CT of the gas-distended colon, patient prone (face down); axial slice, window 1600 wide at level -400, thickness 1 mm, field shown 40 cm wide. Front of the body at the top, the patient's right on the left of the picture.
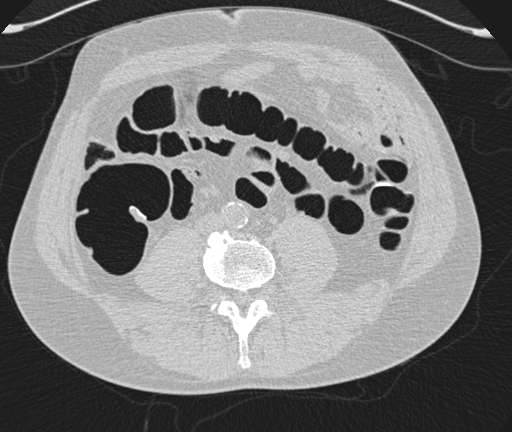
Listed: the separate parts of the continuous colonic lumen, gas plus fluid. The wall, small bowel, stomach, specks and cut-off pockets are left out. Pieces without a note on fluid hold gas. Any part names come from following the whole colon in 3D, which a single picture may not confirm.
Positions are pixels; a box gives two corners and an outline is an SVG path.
Level: at the iliac crests. The open lumen of the colon shows in 6 places.
Ascending colon, on the patient's right, at x1=76 y1=164 x2=169 y2=274: 4.0 cm wide, gas-filled; some tagged residue lies along the wall. Sigmoid colon, on the patient's right, at x1=133 y1=86 x2=174 y2=129: 3.0 cm wide. Sigmoid colon, across the midline, at outline M212 87L226 90L227 98L235 91L239 96L248 93L260 103L262 112L269 107L276 108L284 121L290 118L295 121V136L305 127L321 133L325 151L331 147L333 152L341 149L352 155L354 171L358 164L362 165L359 182L333 179L319 164L317 156L306 159L295 151L293 137L283 145L277 138L269 141L254 132H234L224 123H204L199 117L198 104L202 91Z: 3.0 cm wide. Descending colon near the sigmoid colon, on the patient's left, at x1=371 y1=187 x2=412 y2=213: 1.6 cm wide, gas-filled; some tagged residue lies along the wall. Descending colon, on the patient's left, at x1=380 y1=232 x2=399 y2=249: 1.2 cm wide. Descending colon, on the patient's left, at x1=386 y1=217 x2=407 y2=228: 0.9 cm wide.